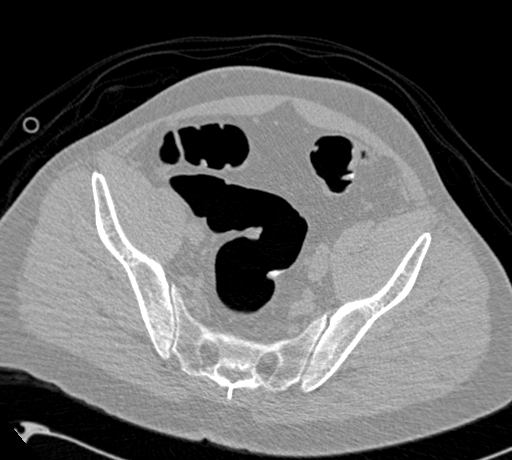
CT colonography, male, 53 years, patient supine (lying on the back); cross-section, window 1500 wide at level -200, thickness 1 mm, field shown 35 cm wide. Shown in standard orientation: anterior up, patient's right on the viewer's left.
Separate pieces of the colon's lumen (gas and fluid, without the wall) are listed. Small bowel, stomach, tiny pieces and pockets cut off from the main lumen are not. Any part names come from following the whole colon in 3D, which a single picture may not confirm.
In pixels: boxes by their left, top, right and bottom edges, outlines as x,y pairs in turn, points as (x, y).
Height: about 8 cm below the iliac crests. 4 separate pieces of colon lumen.
1. Sigmoid colon, on the patient's right: (l=160, t=132, r=178, b=163); 1.2 cm wide; filled with gas.
2. Sigmoid colon near the rectum, near the midline: outline (197,175,277,196,305,221,306,231,296,257,287,267,267,271,265,277,273,282,273,290,269,299,255,310,231,308,221,299,215,264,223,245,242,237,258,240,263,227,252,225,225,231,210,228,207,217,195,214,170,182,173,177); 3.5 cm wide; gas, with bright residue at its wall.
3. Sigmoid colon, on the patient's right: (l=179, t=124, r=248, b=168); 2.4 cm wide; no fluid.
4. Sigmoid colon, on the patient's left: (l=310, t=136, r=351, b=191); 2.3 cm wide; gas-filled, no fluid.
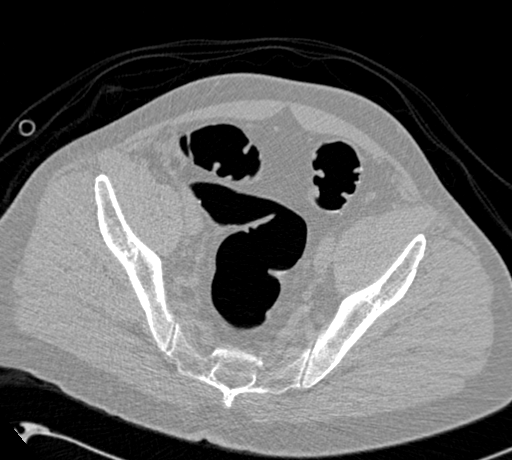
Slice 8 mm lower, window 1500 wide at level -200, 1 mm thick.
3 separate pieces of colon lumen.
1. Sigmoid colon, near the midline: (l=190, t=124, r=259, b=179); 2.5 cm wide; gas-filled, no fluid.
2. Sigmoid colon near the rectum, near the midline: outline (199,183,269,200,290,210,305,224,304,247,296,261,287,268,266,270,277,280,279,291,259,324,245,327,229,322,213,302,212,283,217,252,224,240,238,232,247,234,250,228,255,230,276,214,271,212,244,223,218,222,192,188); 4.2 cm wide; gas only.
3. Sigmoid colon, on the patient's left: (l=313, t=142, r=358, b=209); 2.4 cm wide; gas-filled, no fluid.
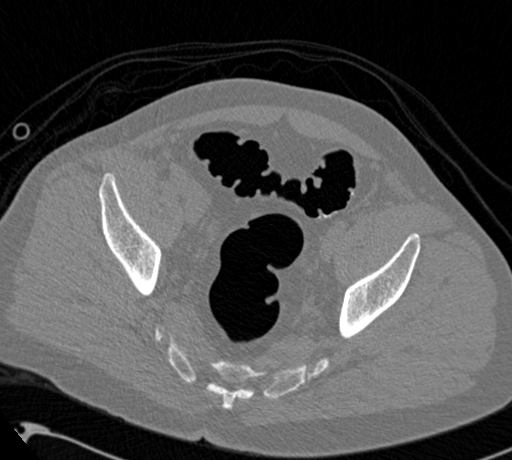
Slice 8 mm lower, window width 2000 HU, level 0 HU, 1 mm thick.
The open lumen of the colon shows in 2 places.
1. Sigmoid colon, across the midline: outline (226,132,238,137,235,142,239,146,254,141,266,153,267,167,260,172,262,177,273,172,279,176,281,186,296,180,302,195,308,189,309,178,314,188,321,187,323,179,314,173,319,167,326,167,325,156,345,151,351,157,354,186,346,189,349,193,344,207,328,213,318,207,317,215,310,216,302,206,274,189,268,194,258,187,252,196,237,194,235,188,241,179,236,178,230,186,223,184,223,177,209,170,211,161,201,158,194,149,203,134); 2.4 cm wide; gas-filled; some tagged residue lies along the wall.
2. Rectosigmoid region, near the midline: outline (272,214,285,216,296,224,302,245,288,265,265,266,277,280,276,291,263,300,266,305,278,303,273,324,257,337,234,340,215,317,210,304,210,290,221,268,221,248,230,234,247,230,250,221); 3.7 cm wide; no fluid.